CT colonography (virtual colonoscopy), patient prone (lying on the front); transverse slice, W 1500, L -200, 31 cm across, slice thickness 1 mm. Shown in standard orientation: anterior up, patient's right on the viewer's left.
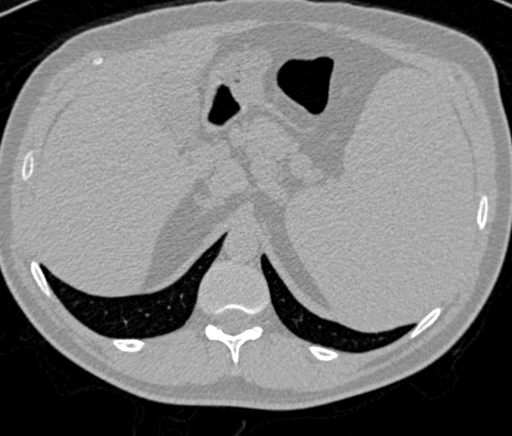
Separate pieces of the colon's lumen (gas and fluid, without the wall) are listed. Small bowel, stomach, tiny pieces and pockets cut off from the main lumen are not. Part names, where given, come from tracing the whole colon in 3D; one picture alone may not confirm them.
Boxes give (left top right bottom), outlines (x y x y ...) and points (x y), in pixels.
Height: about 15 cm above the iliac crests. Colon lumen: one piece.
1. Loop of colon, on the patient's left: (278 58 332 113); 2.6 cm wide; no fluid.
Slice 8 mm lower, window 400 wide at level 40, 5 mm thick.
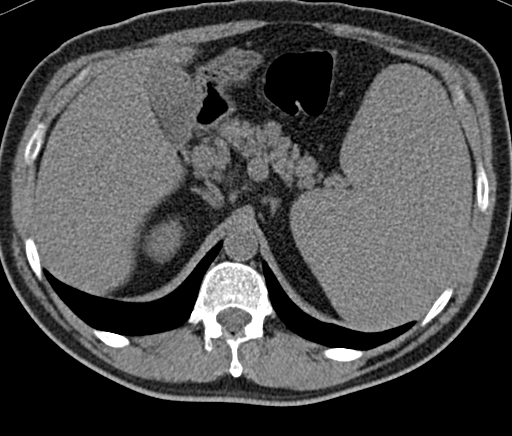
Colon lumen: one piece.
1. Loop of colon, on the patient's left: (266 50 330 113); 2.7 cm wide; gas-filled, no fluid.
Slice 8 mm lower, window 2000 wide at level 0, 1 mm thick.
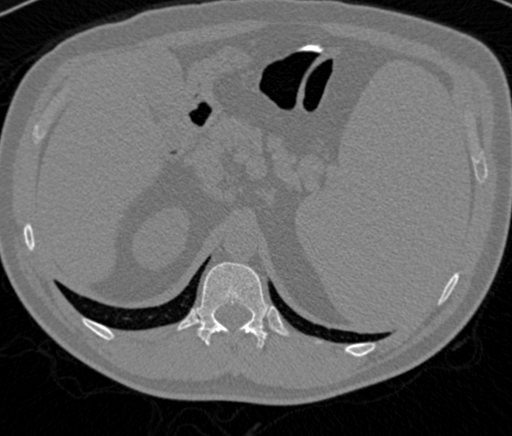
2 separate pieces of colon lumen.
1. Loop of colon, on the patient's left: outline (307 45 316 45 321 50 304 71 295 93 294 104 292 107 283 108 260 88 263 73 269 65 298 53 300 48); 2.2 cm wide; 5% of it is fluid, tagged (1060 HU), up to 6 mm deep, fluid at (299 45 321 53).
2. Loop of colon, on the patient's left: outline (327 60 331 60 331 71 326 79 316 106 311 110 308 110 304 105 308 79 314 70); 1.1 cm wide; gas-filled, no fluid.